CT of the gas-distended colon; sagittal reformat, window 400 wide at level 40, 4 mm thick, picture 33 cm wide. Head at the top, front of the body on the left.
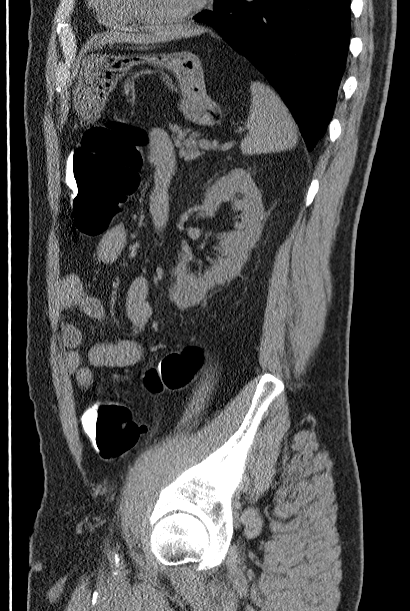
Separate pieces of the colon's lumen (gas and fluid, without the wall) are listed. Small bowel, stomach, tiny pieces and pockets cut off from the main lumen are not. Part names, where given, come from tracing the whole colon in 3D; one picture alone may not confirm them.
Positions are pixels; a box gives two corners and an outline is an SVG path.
Position: prone, as the fluid layers on the front side.
The plane lies 7 cm left of the midline. The open lumen of the colon shows in 4 places.
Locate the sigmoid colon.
Outline M93 405H97L101 412L113 405L125 408L129 415L119 421V431L123 434L130 425L138 429L144 426L145 430L138 433L135 441L129 447L103 456L101 453L105 450L99 448L98 451L93 446L92 439L82 421L85 412Z, 2.5 cm wide, fluid fills about 25%, tagged (780 HU), up to 15 mm deep, fluid at x1=82 y1=405 x2=100 y2=449.
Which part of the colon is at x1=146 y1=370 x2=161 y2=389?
Sigmoid-descending junction, 1.0 cm wide, gas-filled, no fluid.
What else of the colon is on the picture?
Transverse colon, x1=66 y1=124 x2=142 y2=234, 4.3 cm wide, fluid fills about 5%, tagged (820 HU), up to 10 mm deep, fluid at x1=66 y1=152 x2=78 y2=201.
Descending colon near the sigmoid colon, outline M188 348L197 350L200 356L199 362L191 368V376L186 381L177 386H169L163 377V360L173 354L185 360V352Z, 2.2 cm wide, gas-filled, no fluid.